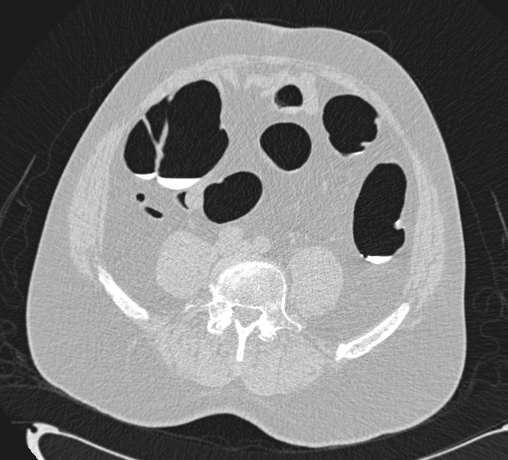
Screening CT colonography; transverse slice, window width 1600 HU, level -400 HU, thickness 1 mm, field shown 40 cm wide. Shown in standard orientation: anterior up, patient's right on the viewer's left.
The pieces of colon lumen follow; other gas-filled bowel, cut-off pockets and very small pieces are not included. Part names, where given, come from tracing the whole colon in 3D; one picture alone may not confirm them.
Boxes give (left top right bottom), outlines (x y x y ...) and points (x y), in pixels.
Position: supine (lying on the back), as the fluid layers on the back side.
Height: about 1 cm below the top of the iliac crests. Colon lumen: 5 pieces.
Stretch from the ascending colon to the cecum, on the patient's right, at outline (202 80 215 87 220 100 218 128 224 130 227 144 219 159 199 179 182 188 168 187 155 177 137 177 124 156 131 131 141 120 155 152 153 171 159 176 168 120 164 119 157 141 146 114 163 99 170 102 184 86): 4.4 cm wide, about 5% fluid, tagged bright, near 1150 HU, fluid at (135 172 199 188). Sigmoid colon, near the midline, at (204 172 261 222): 3.0 cm wide, filled with gas. Sigmoid colon, on the patient's left, at (260 123 310 170): 3.3 cm wide, gas-filled, no fluid. Sigmoid colon, on the patient's left, at (323 95 376 153): 3.7 cm wide, no fluid. Junction of the sigmoid and descending colon, on the patient's left, at (353 164 405 263): 3.5 cm wide, 5% of it is fluid, contrast-tagged, about 1420 HU, up to 7 mm deep, fluid at (367 255 390 263).